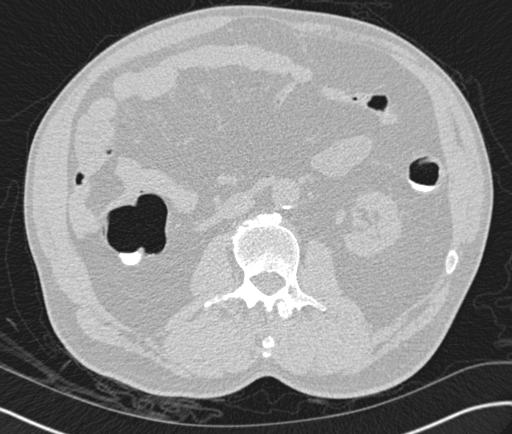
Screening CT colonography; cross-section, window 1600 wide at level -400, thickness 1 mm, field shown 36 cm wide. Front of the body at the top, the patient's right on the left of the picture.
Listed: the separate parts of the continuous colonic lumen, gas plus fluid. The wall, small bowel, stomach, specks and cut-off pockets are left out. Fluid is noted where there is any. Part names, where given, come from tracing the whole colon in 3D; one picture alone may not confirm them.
Boxes give (left top right bottom), outlines (x y x y ...) and points (x y), in pixels.
Position: supine (face up), as the fluid layers on the posterior side.
Height: about 7 cm above the top of the iliac crests. 2 separate pieces of colon lumen.
| Part | Side | Place | Width | Content |
| --- | --- | --- | --- | --- |
| loop of colon | on the patient's right | (107 194 166 264) | 2.9 cm | about 10% fluid, contrast-tagged, about 880 HU, up to 11 mm deep, fluid at (119 250 139 264) |
| loop of colon | on the patient's left | (410 160 437 191) | 1.8 cm | about 25% fluid, tagged (740 HU), up to 8 mm deep, fluid at (410 180 434 191) |